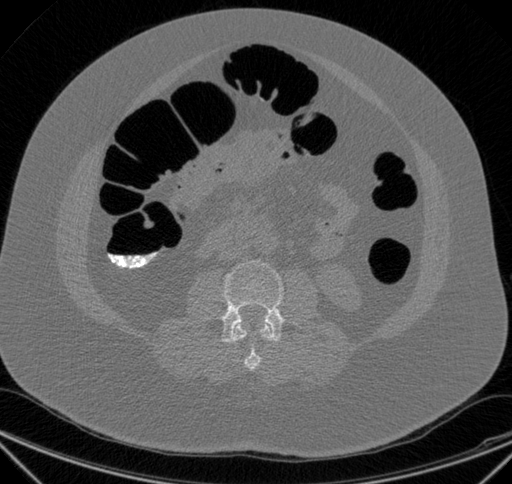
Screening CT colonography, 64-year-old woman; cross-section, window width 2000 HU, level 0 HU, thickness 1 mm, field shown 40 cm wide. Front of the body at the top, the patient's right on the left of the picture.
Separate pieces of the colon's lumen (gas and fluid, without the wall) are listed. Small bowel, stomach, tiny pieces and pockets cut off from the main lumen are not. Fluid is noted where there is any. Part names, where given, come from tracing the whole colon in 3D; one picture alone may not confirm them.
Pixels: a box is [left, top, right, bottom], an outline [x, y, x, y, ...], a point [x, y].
The fluid lies against the back wall of the bowel, so the patient is supine.
Level: about 6 cm above the iliac crests. The open lumen of the colon shows in 8 places.
1. Loop of colon, on the patient's right: [100, 183, 142, 214]; 2.1 cm wide.
2. Loop of colon, on the patient's right: outline [156, 100, 166, 102, 197, 153, 178, 169, 167, 168, 157, 173, 157, 179, 146, 188, 106, 178, 103, 169, 110, 146, 139, 160, 117, 141, 115, 133, 127, 117]; 4.3 cm wide.
3. Loop of colon, on the patient's right: outline [154, 202, 163, 205, 178, 225, 181, 233, 177, 242, 173, 246, 166, 246, 163, 242, 155, 255, 141, 266, 116, 264, 108, 250, 113, 227, 121, 218, 139, 213, 143, 218, 142, 227, 151, 229, 155, 222, 144, 208]; 3.3 cm wide; fluid fills about 20%, tagged bright, near 800 HU, up to 14 mm deep, fluid at [109, 250, 156, 267].
4. Loop of colon, on the patient's right: [171, 82, 234, 144]; 3.8 cm wide.
5. Loop of colon, near the midline: outline [253, 45, 282, 51, 316, 76, 317, 87, 307, 103, 291, 113, 281, 114, 272, 106, 279, 93, 276, 86, 265, 99, 261, 95, 262, 82, 259, 79, 255, 80, 255, 92, 251, 94, 243, 89, 237, 77, 233, 80, 237, 88, 228, 82, 224, 66, 232, 62, 231, 54]; 2.9 cm wide.
6. Loop of colon, on the patient's left: [292, 115, 335, 154]; 2.4 cm wide.
7. Loop of colon, on the patient's left: [369, 239, 409, 282]; 2.9 cm wide.
8. Loop of colon, on the patient's left: [373, 153, 415, 209]; 2.6 cm wide.